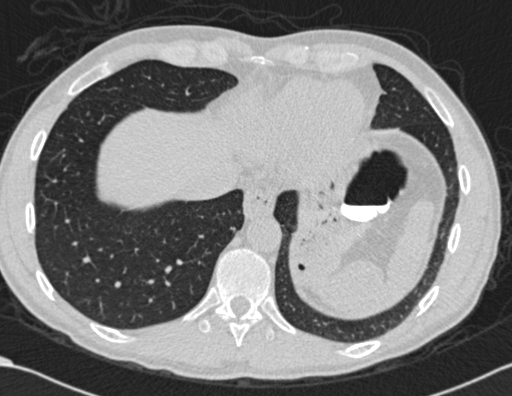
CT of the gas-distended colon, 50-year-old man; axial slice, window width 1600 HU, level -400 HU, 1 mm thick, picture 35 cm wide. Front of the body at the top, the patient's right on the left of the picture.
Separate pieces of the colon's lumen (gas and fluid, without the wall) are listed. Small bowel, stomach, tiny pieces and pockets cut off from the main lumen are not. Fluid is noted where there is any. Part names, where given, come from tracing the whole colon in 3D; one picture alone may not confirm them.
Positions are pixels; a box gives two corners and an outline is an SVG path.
Position: supine (face up), as the fluid layers on the back side.
Height: about 19 cm above the iliac crests. The open lumen of the colon shows in one place.
1. Splenic flexure, on the patient's left: outline M383 151L391 152L397 163L404 168L403 185L392 199L386 196V202L390 203L383 212H378L365 221L347 217L342 212V206L350 184L363 162L370 159L374 152L379 154Z; 2.8 cm wide; fluid fills about 20%, contrast-tagged, about 1620 HU, up to 14 mm deep, fluid at x1=342 y1=202 x2=390 y2=221.